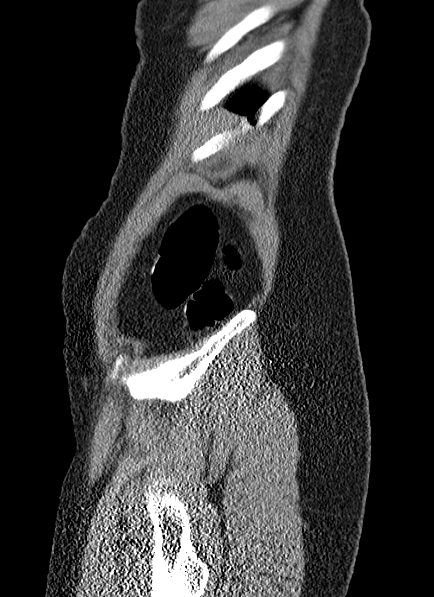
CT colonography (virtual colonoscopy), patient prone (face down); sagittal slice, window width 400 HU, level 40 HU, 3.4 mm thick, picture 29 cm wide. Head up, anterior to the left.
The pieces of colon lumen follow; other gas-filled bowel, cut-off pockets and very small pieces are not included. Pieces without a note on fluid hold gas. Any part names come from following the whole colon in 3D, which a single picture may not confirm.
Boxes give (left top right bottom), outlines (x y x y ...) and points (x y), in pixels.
The plane lies 12 cm left of the midline. Colon lumen: 2 pieces.
| Part | Place | Width |
| --- | --- | --- |
| transverse colon | (154 209 216 306) | 3.3 cm |
| descending colon | outline (207 282 209 284 214 284 216 282 219 286 220 295 230 301 230 308 219 318 212 317 210 319 212 322 211 324 206 321 196 322 194 319 192 321 188 312 188 306 191 301 193 303 198 302 198 299 194 296 195 294 201 292) | 1.8 cm |